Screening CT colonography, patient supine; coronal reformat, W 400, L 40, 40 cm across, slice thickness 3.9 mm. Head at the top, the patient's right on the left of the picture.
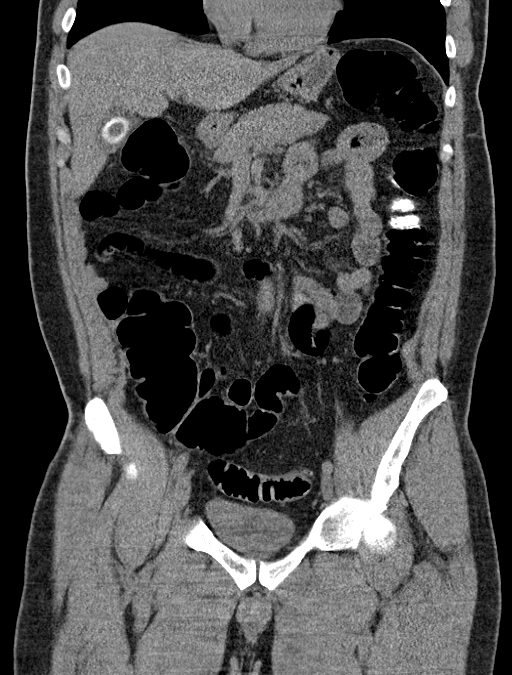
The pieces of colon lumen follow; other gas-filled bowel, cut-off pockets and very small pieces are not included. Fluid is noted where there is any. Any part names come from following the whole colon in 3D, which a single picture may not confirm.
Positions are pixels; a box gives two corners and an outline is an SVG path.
The open lumen of the colon shows in 12 places.
| Part | Side | Place | Width | Content |
| --- | --- | --- | --- | --- |
| loop of colon | on the patient's right | outline M144 293L156 296L163 304L183 305L189 321L181 327L194 337L187 354L195 370L194 393L167 430L159 426L166 421L151 417L148 399L138 388L147 377L133 376L128 355L132 347L122 343L118 333L123 321L147 316L148 309L130 310L132 300Z | 4.5 cm | gas |
| loop of colon | on the patient's right | x1=123 y1=120 x2=187 y2=181 | 3.5 cm | gas |
| loop of colon | on the patient's right | x1=178 y1=399 x2=243 y2=451 | 3.3 cm | gas |
| loop of colon | near the midline | outline M221 462L223 465L218 473L219 476L231 470L232 467H235L238 472L242 470L249 481L256 476V499H250L247 494L243 496L242 492H239L236 495L233 492L229 494L226 492L224 487L225 483L221 479L214 477L211 471V468L215 463Z | 1.7 cm | gas |
| loop of colon | on the patient's left | outline M296 479L305 484V490L301 493H294L290 496L287 493L282 497H276L277 483H280L282 481L286 483L289 482L290 485L293 486Z | 1.0 cm | gas |
| loop of colon | on the patient's left | x1=337 y1=51 x2=415 y2=107 | 3.3 cm | gas |
| loop of colon | on the patient's left | outline M377 306L400 311L401 317L395 318L400 324L398 331L385 330L389 336L395 338V346L383 353L387 357L396 354L399 370L392 374L393 378L382 389L374 390L361 383L360 369L363 364L375 360L379 354L369 350L358 353L355 345L369 314Z | 2.3 cm | gas |
| loop of colon | on the patient's left | x1=378 y1=288 x2=409 y2=306 | 1.1 cm | gas |
| loop of colon | on the patient's left | outline M415 80L420 86V90L407 102L406 106L408 108L410 107L415 100L421 95H424L427 100L416 112H421L427 104L430 103L433 106L434 115L431 120L407 126L405 123L408 119L406 117L399 119L398 116L400 113L397 112L390 115L387 113V109L392 106L391 102L385 103L384 105L383 103L391 96L397 98L402 90Z | 1.2 cm | gas |
| loop of colon | on the patient's left | x1=385 y1=215 x2=423 y2=286 | 2.1 cm | 30% of it is fluid, tagged bright, near 470 HU, fluid at x1=390 y1=215 x2=423 y2=247 |
| loop of colon | on the patient's left | x1=394 y1=152 x2=435 y2=194 | 2.5 cm | gas |
| loop of colon | on the patient's left | x1=396 y1=202 x2=411 y2=209 | 0.6 cm | fluid-filled, almost no gas, tagged (950 HU) |